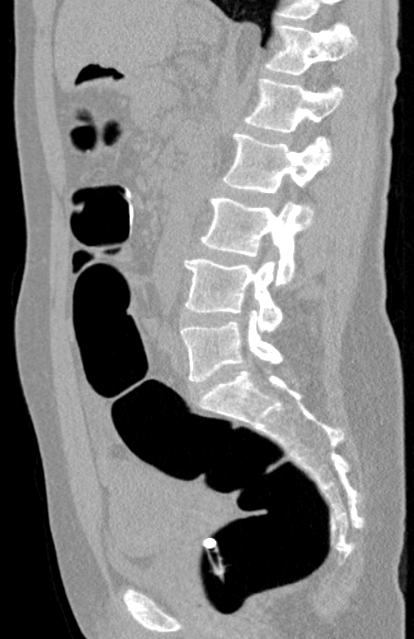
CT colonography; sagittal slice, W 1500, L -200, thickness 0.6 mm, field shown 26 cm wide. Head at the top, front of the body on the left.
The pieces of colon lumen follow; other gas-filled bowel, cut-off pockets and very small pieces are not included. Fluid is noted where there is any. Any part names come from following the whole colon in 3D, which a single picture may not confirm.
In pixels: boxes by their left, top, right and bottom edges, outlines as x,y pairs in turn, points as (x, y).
The fluid lies against the back wall of the bowel, so the patient is supine.
The plane lies 1 cm left of the midline. The open lumen of the colon shows in 5 places.
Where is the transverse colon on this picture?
Transverse colon running into the hepatic flexure, (l=71, t=126, r=95, b=150), 1.3 cm wide; (l=71, t=186, r=133, b=245), 3.2 cm wide, about 5% fluid, tagged (510 HU), fluid at (l=122, t=190, r=133, b=218); transverse colon running into the hepatic flexure, (l=105, t=124, r=117, b=143), 0.7 cm wide.
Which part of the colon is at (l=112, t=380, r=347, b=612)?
Stretch from the rectum to the sigmoid colon, 4.6 cm wide, a little fluid, tagged bright, near 300 HU, up to 13 mm deep, fluid at (l=328, t=518, r=347, b=540).
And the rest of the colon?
Sigmoid colon, (l=73, t=264, r=147, b=397), 3.9 cm wide.